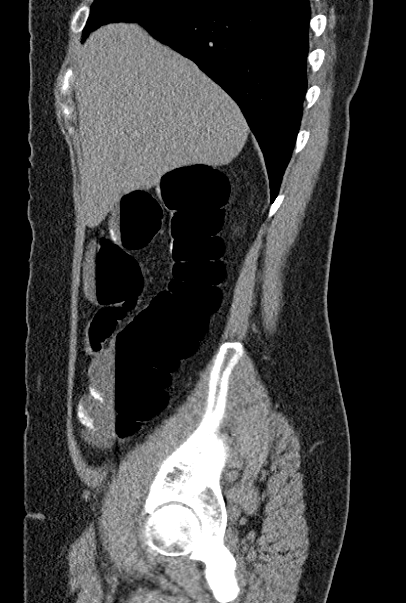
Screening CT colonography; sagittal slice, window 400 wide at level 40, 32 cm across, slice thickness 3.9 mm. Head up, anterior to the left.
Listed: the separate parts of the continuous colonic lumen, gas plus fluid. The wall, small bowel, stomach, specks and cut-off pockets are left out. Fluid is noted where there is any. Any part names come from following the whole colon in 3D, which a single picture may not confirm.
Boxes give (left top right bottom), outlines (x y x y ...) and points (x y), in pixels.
The fluid lies against the front wall of the bowel, so the patient is prone.
The plane lies 8 cm right of the midline. Colon lumen: 3 pieces.
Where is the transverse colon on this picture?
(80 240 142 303), 4.1 cm wide, about 30% fluid, not tagged, about 20 HU, up to 20 mm deep, fluid at (80 240 104 301); (106 192 160 248), 3.2 cm wide, 20% of it is fluid, untagged (30 HU), up to 13 mm deep, fluid at (106 204 122 243).
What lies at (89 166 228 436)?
Right colic (hepatic) flexure running into the ascending colon, 4.9 cm wide, about 15% fluid, not tagged, about 40 HU, up to 23 mm deep, fluid at (89 338 117 436).